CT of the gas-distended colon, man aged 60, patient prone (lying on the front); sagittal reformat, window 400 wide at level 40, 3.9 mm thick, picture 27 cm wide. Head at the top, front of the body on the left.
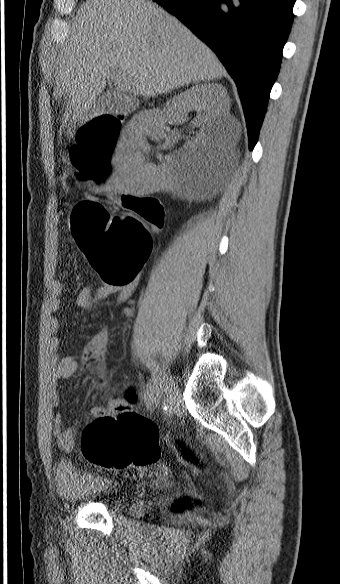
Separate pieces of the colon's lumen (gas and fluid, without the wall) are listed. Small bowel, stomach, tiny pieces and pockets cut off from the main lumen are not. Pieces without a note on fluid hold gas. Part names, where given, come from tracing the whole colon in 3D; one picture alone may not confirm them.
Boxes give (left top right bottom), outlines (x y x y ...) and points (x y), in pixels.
The plane lies 4 cm right of the midline. Colon lumen: 3 pieces.
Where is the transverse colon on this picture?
Outline (83 202 99 205 108 215 100 237 110 230 115 218 118 223 132 219 149 235 149 253 129 281 122 284 105 281 78 244 72 232 71 216), 3.8 cm wide.
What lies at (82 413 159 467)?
Sigmoid colon, 3.5 cm wide.
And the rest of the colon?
Right colic (hepatic) flexure, (72 117 118 174), 2.5 cm wide.